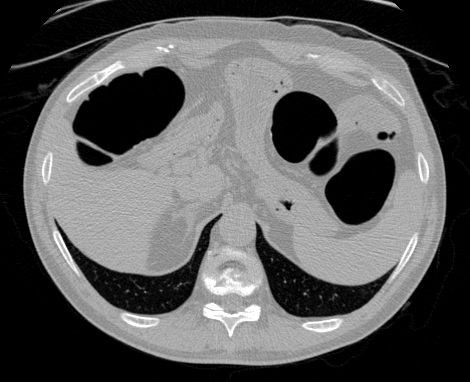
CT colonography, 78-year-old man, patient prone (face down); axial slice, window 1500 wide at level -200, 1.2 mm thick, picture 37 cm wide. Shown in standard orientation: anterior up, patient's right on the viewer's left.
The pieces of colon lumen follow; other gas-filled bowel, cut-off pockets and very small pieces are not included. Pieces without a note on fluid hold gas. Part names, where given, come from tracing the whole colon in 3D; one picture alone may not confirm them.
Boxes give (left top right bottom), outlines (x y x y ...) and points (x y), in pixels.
Height: about 18 cm above the top of the iliac crests. Colon lumen: 5 pieces.
| Part | Side | Place | Width | Content |
| --- | --- | --- | --- | --- |
| colonic loop | on the patient's right | (73 67 184 153) | 5.1 cm | gas, with bright residue at its wall |
| colonic loop | on the patient's right | outline (78 143 81 143 108 156 111 160 98 165 86 162 79 154 80 153 77 146) | 1.1 cm | gas |
| colonic loop | on the patient's left | (271 92 336 162) | 4.1 cm | gas |
| colonic loop | on the patient's left | outline (334 142 336 152 333 165 330 169 322 174 315 173 311 169 310 163 321 149 327 147 330 143) | 1.5 cm | gas |
| colonic loop | on the patient's left | (325 150 394 223) | 4.3 cm | gas |
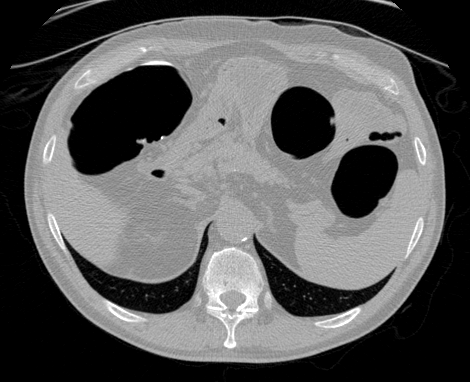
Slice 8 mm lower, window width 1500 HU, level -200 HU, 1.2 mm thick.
3 separate pieces of colon lumen.
| Part | Side | Place | Width | Content |
| --- | --- | --- | --- | --- |
| colonic loop | on the patient's right | outline (153 60 169 62 189 90 191 101 179 123 157 140 136 138 135 142 142 145 138 153 104 172 90 174 78 170 68 144 74 126 71 118 78 107 101 85) | 5.6 cm | a little fluid, contrast-tagged, about 520 HU, up to 5 mm deep, fluid at (143 60 171 66) |
| colonic loop | on the patient's left | (271 87 334 158) | 4.5 cm | gas |
| colonic loop | on the patient's left | (331 145 397 217) | 4.3 cm | gas |
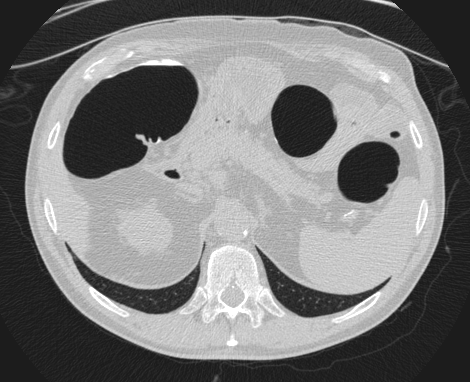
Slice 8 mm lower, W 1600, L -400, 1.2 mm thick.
The open lumen of the colon shows in 3 places.
| Part | Side | Place | Width | Content |
| --- | --- | --- | --- | --- |
| colonic loop | on the patient's right | (64 60 197 177) | 5.8 cm | under 5% fluid, contrast-tagged, about 570 HU, up to 5 mm deep, fluid at (140 60 181 66) |
| colonic loop | on the patient's left | (272 85 336 156) | 4.7 cm | gas |
| colonic loop | on the patient's left | (338 142 398 201) | 3.9 cm | gas |